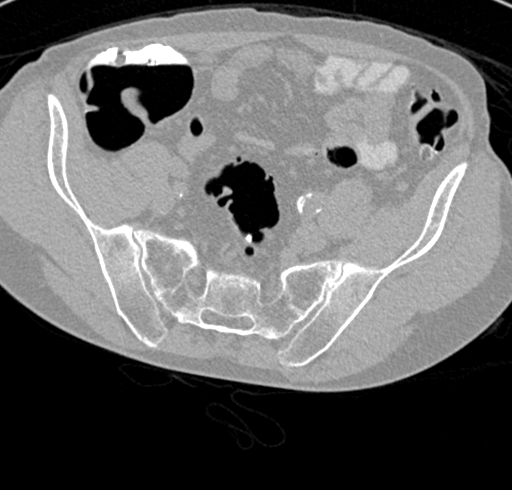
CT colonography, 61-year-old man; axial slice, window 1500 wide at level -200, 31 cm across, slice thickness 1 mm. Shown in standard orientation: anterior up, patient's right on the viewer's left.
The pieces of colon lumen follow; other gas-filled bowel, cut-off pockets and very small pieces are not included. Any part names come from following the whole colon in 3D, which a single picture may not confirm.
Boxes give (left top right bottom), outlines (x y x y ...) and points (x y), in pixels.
The fluid lies against the front wall of the bowel, so the patient is prone.
The slice lies about 7 cm below the top of the iliac crests. The open lumen of the colon shows in 3 places.
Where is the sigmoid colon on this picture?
Near the midline, outline (244 162 256 164 263 171 265 181 271 177 272 194 278 213 273 225 258 229 262 234 258 241 253 240 251 232 240 228 229 208 233 203 232 198 228 198 223 205 218 203 233 193 228 185 222 185 217 195 206 190 207 184 217 179 227 166 236 167), 2.6 cm wide, filled with gas; on the patient's left, outline (434 109 441 112 444 124 446 123 447 116 451 111 454 111 456 113 456 119 450 125 444 125 439 130 439 133 433 137 433 141 431 144 421 141 421 135 417 129 417 126 420 121), 1.3 cm wide, filled with gas.
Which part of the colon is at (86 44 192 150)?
Cecum near the ascending colon, 3.3 cm wide, fluid fills about 20%, tagged bright, near 1000 HU, up to 15 mm deep, fluid at (88 44 188 68).
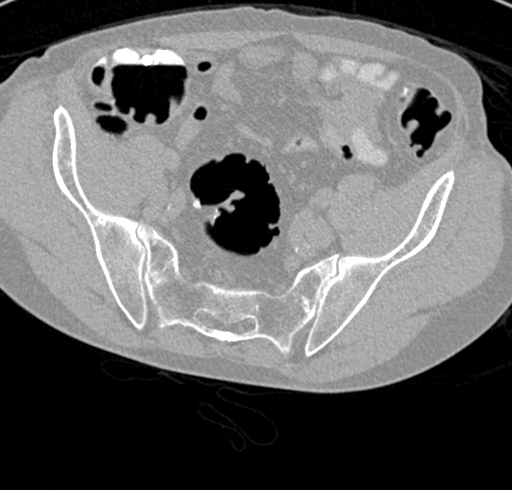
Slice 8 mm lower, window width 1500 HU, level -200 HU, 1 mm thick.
The open lumen of the colon shows in 5 places.
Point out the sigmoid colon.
Near the midline, outline (232 154 242 155 246 164 253 160 263 167 268 175 266 182 278 199 277 220 267 223 268 229 276 227 278 233 256 252 245 254 227 249 217 243 207 228 214 226 221 208 229 214 235 210 232 202 245 197 242 190 235 188 219 202 202 204 191 188 196 171), 2.7 cm wide, gas-filled; some tagged residue lies along the wall; on the patient's left, outline (422 89 428 91 427 98 434 98 436 100 433 112 439 118 444 112 448 112 450 118 445 125 434 133 430 145 423 150 421 155 418 155 417 152 422 150 423 146 421 143 416 142 411 145 413 142 411 136 420 123 413 117 408 119 404 126 402 116), 1.4 cm wide, gas only.
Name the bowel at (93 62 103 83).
Cecum, 0.6 cm wide, gas, with bright residue at its wall.
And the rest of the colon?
Cecum near the ascending colon, on the patient's right, (97 116 125 132), 0.8 cm wide, filled with gas.
Cecum, on the patient's right, (111 48 185 122), 3.3 cm wide, about 25% fluid, tagged bright, near 950 HU, up to 12 mm deep, fluid at (111 48 184 67).
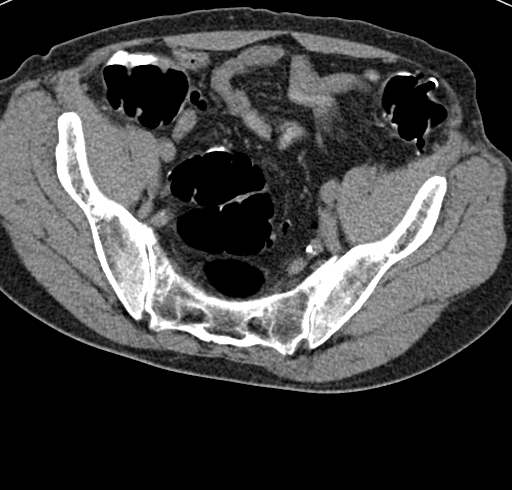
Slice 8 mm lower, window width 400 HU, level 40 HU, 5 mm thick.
5 separate pieces of colon lumen.
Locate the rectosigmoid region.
Near the midline, (212 264 257 292), 1.7 cm wide, gas-filled, no fluid.
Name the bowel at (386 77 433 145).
Sigmoid colon, 1.8 cm wide, gas, with bright residue at its wall.
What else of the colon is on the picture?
Cecum, on the patient's right, outline (119 52 126 54 128 61 135 55 147 57 165 81 171 78 172 71 182 74 186 86 169 120 160 117 153 126 144 124 141 120 146 112 141 105 134 103 131 113 127 112 126 100 119 93 116 103 112 102 105 70 111 57), 2.5 cm wide, fluid fills about 15%, contrast-tagged, about 570 HU, up to 10 mm deep, fluid at (107 52 151 68).
Sigmoid colon, near the midline, (172 153 260 203), 2.4 cm wide, no fluid.
Sigmoid colon, near the midline, (182 195 268 251), 2.7 cm wide, gas only.